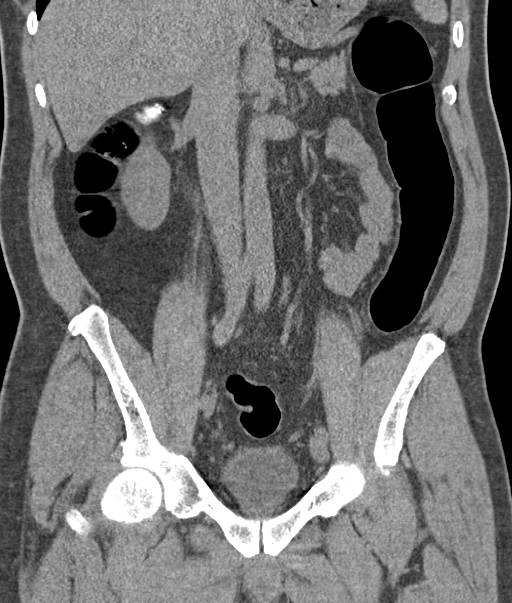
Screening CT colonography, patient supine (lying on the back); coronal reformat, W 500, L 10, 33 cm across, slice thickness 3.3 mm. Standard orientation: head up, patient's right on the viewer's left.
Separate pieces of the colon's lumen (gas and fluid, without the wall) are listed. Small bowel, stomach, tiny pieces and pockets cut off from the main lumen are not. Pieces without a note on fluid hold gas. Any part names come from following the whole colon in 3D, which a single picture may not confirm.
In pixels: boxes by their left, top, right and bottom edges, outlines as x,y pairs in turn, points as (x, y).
The open lumen of the colon shows in 7 places.
Ascending colon, on the patient's right, at (l=77, t=154, r=113, b=190): 2.1 cm wide. Ascending colon, on the patient's right, at (l=79, t=197, r=103, b=209): 0.8 cm wide. Ascending colon, on the patient's right, at (l=84, t=210, r=111, b=232): 1.3 cm wide. Ascending colon, on the patient's right, at (l=97, t=126, r=134, b=155): 1.7 cm wide, both gas and fluid. Upper rectum or lowest sigmoid colon, near the midline, at outline (237,376,246,384,271,393,272,401,279,416,274,428,269,433,253,434,243,423,243,415,252,414,255,406,250,401,238,402,235,399,235,392,229,388,228,382,232,377): 1.7 cm wide. Left colic (splenic) flexure, on the patient's left, at (l=353, t=21, r=430, b=91): 3.9 cm wide. Descending colon, on the patient's left, at outline (425,85,430,89,433,120,452,180,450,216,416,312,406,323,384,329,376,323,371,303,402,243,404,188,390,161,390,141,380,125,378,105,390,94): 3.6 cm wide.